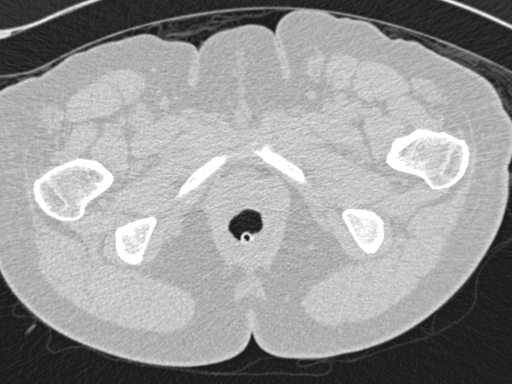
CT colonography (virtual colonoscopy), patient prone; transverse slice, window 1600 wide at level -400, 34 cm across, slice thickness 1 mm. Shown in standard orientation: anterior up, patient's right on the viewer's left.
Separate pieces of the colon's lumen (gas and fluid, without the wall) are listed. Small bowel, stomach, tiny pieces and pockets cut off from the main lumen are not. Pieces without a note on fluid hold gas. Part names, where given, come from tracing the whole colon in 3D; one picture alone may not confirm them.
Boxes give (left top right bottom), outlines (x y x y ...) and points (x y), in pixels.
The slice lies about 17 cm below the iliac crests. One piece of colon lumen.
1. Rectum: outline (244 211 253 211 258 213 261 225 257 231 252 231 249 227 246 227 236 237 229 228 230 223 235 217); 1.2 cm wide.